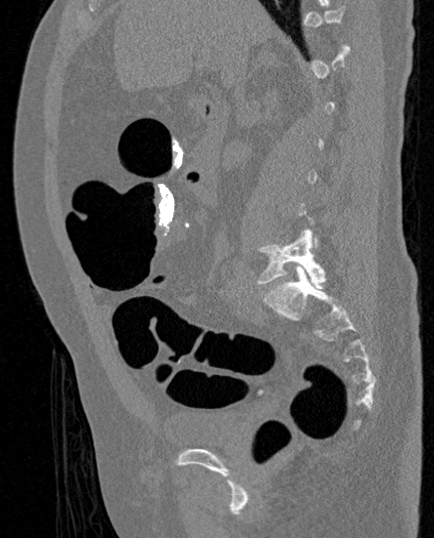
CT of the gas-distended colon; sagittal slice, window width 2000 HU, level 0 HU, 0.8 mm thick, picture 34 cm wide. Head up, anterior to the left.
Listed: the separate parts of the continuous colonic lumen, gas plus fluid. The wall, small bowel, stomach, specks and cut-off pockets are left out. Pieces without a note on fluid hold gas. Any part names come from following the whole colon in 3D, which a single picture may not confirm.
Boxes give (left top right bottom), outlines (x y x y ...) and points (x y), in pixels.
Patient supine (lying on the back): fluid settles along the posterior wall.
The plane lies 4 cm right of the midline. Colon lumen: 8 pieces.
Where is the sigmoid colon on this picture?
Outline (144 296 160 301 188 325 201 330 189 352 176 361 169 359 176 355 175 351 157 333 156 316 149 319 147 327 157 345 154 357 139 367 133 367 121 353 113 316 122 303), 2.8 cm wide; (157 365 171 380), 1.0 cm wide; (167 370 247 408), 2.8 cm wide; (195 331 274 374), 2.8 cm wide.
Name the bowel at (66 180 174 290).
Cecum, 6.0 cm wide, fluid fills about 10%, tagged (1540 HU), up to 20 mm deep, fluid at (150 182 174 245).
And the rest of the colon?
Transverse colon, (119 119 182 176), 4.2 cm wide, about 15% fluid, contrast-tagged, about 1140 HU, up to 12 mm deep, fluid at (168 135 182 176).
Rectum, outline (268 421 275 421 282 424 289 432 290 437 284 446 266 459 258 462 255 459 253 451 256 443 257 431), 2.3 cm wide.
Rectum near the sigmoid colon, (291 366 353 438), 3.8 cm wide, fluid fills about 5%, not tagged, about 30 HU, up to 7 mm deep, fluid at (345 387 353 412).